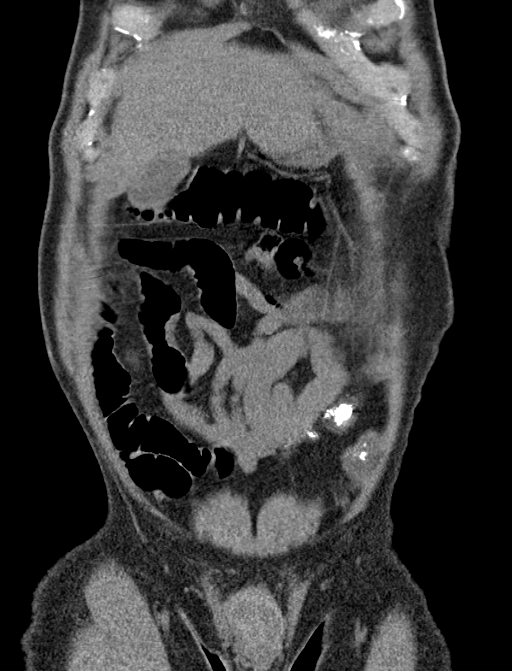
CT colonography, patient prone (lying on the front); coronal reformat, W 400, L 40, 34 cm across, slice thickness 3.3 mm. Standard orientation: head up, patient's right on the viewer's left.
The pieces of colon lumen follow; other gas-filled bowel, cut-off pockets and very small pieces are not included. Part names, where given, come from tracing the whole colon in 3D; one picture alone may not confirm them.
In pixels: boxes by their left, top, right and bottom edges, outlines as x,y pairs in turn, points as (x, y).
3 separate pieces of colon lumen.
1. Transverse colon, across the midline: outline (199,171,217,173,226,181,228,177,242,182,259,178,275,187,282,183,301,187,309,194,305,211,313,213,317,221,306,217,301,228,285,229,281,227,281,216,273,225,265,221,261,211,252,215,245,212,241,201,226,212,219,207,215,221,210,224,202,225,191,211,186,218,179,217,175,201,197,188,195,178); 2.2 cm wide; gas only.
2. Sigmoid colon, on the patient's left: outline (339,393,342,398,345,395,360,395,360,398,355,401,352,401,351,403,344,404,352,408,350,417,344,423,340,425,332,425,331,420,329,419,331,417,329,411,339,405,334,401,334,399); 1.2 cm wide; fluid-filled, almost no gas, contrast-tagged, about 560 HU.
3. Sigmoid colon, on the patient's left: outline (369,431,392,432,393,434,390,450,374,486,363,494,355,488,353,479,342,464,340,457,344,449,353,445,359,436); 2.5 cm wide; fluid-filled, almost no gas, untagged (50 HU).